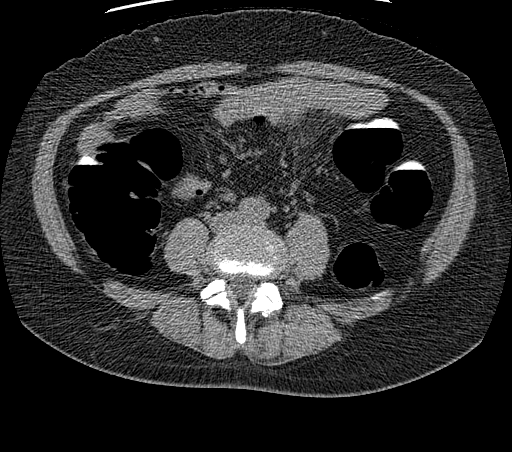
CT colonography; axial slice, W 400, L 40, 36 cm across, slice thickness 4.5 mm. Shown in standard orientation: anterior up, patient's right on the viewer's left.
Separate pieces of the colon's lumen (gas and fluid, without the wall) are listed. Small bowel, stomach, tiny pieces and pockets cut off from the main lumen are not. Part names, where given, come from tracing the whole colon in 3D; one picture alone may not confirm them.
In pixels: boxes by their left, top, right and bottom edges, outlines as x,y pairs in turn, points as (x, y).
Position: prone (face down), as the fluid layers on the anterior side.
The slice lies at the iliac crests. 5 separate pieces of colon lumen.
1. Ascending colon near the cecum, on the patient's right: outline (153,131,164,131,176,140,181,163,172,176,164,178,146,159,129,153,158,182,145,182,155,193,145,190,139,194,132,188,126,193,132,201,158,204,156,224,142,229,153,241,152,249,136,256,104,259,75,221,74,217,81,212,70,208,74,202,69,191,77,186,70,181,70,175,82,157,92,158,100,168,104,166,106,162,99,155,109,155,109,146,126,145,135,153,133,139); 4.1 cm wide; a little fluid, tagged (360 HU), up to 8 mm deep, fluid at (l=77, t=157, r=97, b=167).
2. Ascending colon, on the patient's right: (l=118, t=259, r=148, b=273); 0.9 cm wide; filled with gas.
3. Sigmoid colon, on the patient's left: outline (377,119,388,119,395,124,400,148,396,157,388,162,383,162,374,155,367,159,364,163,366,167,379,168,381,171,377,185,365,190,338,166,334,146,351,126); 2.6 cm wide; about 10% fluid, contrast-tagged, about 310 HU, up to 8 mm deep, fluid at (l=349, t=119, r=397, b=130).
4. Descending colon, on the patient's left: (l=335, t=244, r=377, b=286); 2.5 cm wide; gas-filled, no fluid.
5. Sigmoid colon, on the patient's left: outline (409,162,417,163,423,168,431,195,418,221,409,226,379,218,373,209,375,198,382,199,381,190,384,188,391,198,395,197,396,190,390,177,399,166); 2.5 cm wide; fluid fills about 10%, tagged (310 HU), up to 7 mm deep, fluid at (l=396, t=162, r=423, b=171).